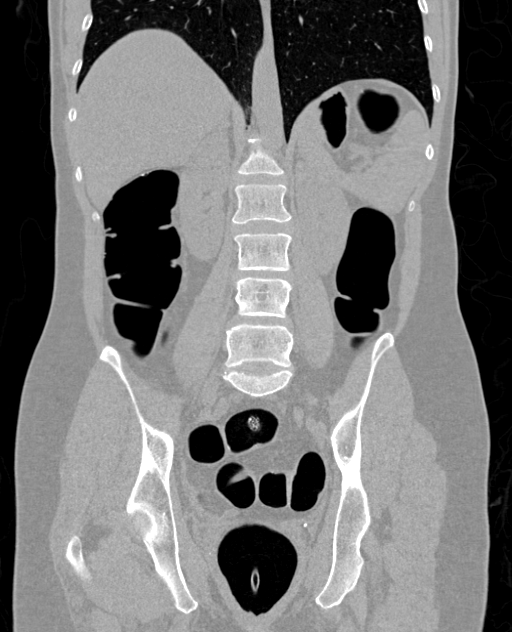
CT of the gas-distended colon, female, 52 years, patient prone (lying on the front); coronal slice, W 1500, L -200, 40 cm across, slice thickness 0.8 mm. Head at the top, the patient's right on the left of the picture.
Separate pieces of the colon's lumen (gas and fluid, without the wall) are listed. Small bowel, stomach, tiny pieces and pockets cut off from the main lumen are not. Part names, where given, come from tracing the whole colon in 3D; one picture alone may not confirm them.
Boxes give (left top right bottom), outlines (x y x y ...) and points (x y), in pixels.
The open lumen of the colon shows in 9 places.
Hepatic flexure running into the ascending colon, on the patient's right, at (103 170 180 354): 4.6 cm wide, filled with gas. Sigmoid colon, on the patient's right, at (189 425 223 462): 2.6 cm wide, gas only. Sigmoid colon, near the midline, at outline (232 463 240 466 240 468 229 477 226 485 229 486 232 483 249 477 253 483 254 497 248 506 239 507 235 505 218 488 217 476 219 471 224 466): 1.9 cm wide, gas-filled, no fluid. Rectum, near the midline, at (218 525 296 615): 5.5 cm wide, gas only. Sigmoid colon, near the midline, at outline (250 410 262 410 271 414 277 423 274 432 265 442 256 442 248 448 234 451 228 443 225 430 226 424 233 416): 2.7 cm wide, gas-filled, no fluid. Sigmoid colon, near the midline, at (259 473 285 506): 2.0 cm wide, gas-filled, no fluid. Sigmoid colon, on the patient's left, at (291 453 324 510): 2.3 cm wide, no fluid. Descending colon, on the patient's left, at (335 208 394 332): 3.9 cm wide, gas only. Descending colon running into the left colic (splenic) flexure, on the patient's left, at (359 91 397 131): 2.6 cm wide, gas only.